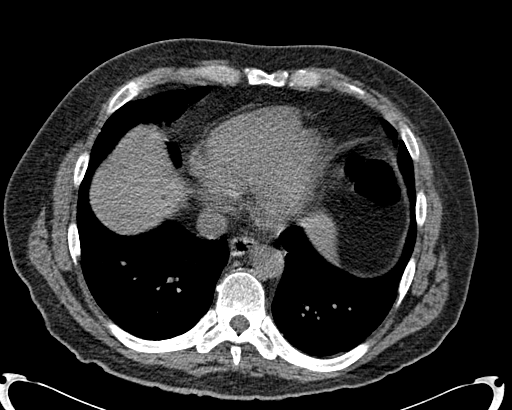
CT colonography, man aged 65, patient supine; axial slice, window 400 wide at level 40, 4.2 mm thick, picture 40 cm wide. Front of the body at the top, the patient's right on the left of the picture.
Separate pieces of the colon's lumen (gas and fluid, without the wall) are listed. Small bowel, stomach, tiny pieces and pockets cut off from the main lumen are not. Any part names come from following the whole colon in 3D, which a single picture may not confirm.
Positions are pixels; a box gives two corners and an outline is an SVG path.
The slice lies about 22 cm above the iliac crests. One piece of colon lumen.
1. Left colic (splenic) flexure, on the patient's left: x1=356 y1=162 x2=396 y2=202; 2.5 cm wide; no fluid.